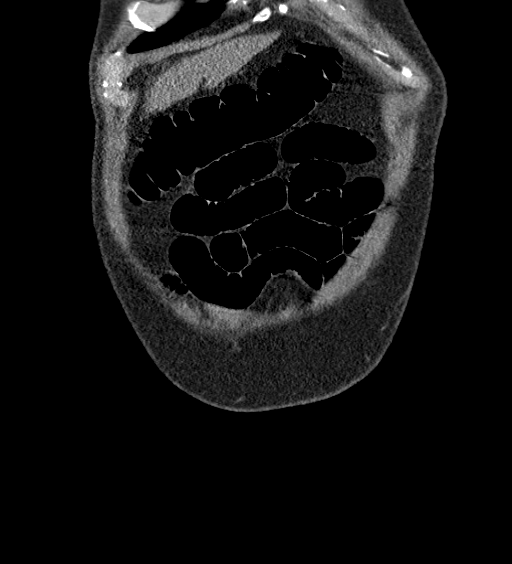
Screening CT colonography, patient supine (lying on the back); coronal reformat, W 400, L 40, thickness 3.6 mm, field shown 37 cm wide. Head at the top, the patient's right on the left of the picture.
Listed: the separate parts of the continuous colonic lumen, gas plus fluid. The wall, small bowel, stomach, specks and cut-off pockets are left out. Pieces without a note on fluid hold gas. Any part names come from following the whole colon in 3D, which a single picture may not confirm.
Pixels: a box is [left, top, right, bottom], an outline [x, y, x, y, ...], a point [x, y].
Colon lumen: 2 pieces.
| Part | Side | Place | Width |
| --- | --- | --- | --- |
| transverse colon | on the patient's right | outline [136, 171, 140, 171, 157, 190, 157, 193, 155, 195, 153, 195, 152, 197, 145, 198, 133, 187, 132, 175] | 1.2 cm |
| transverse colon | across the midline | outline [308, 46, 327, 54, 339, 74, 332, 80, 318, 66, 330, 86, 318, 101, 312, 95, 312, 106, 294, 122, 203, 165, 194, 163, 189, 172, 173, 163, 178, 179, 165, 188, 141, 165, 156, 121, 166, 118, 177, 129, 175, 116, 185, 113, 193, 124, 190, 107, 196, 100, 216, 97, 220, 110, 227, 106, 221, 94, 232, 86, 253, 91, 258, 103, 258, 92, 272, 95, 258, 84, 264, 72, 274, 68, 279, 75, 279, 64, 289, 72, 285, 58, 306, 60, 302, 50] | 3.2 cm |